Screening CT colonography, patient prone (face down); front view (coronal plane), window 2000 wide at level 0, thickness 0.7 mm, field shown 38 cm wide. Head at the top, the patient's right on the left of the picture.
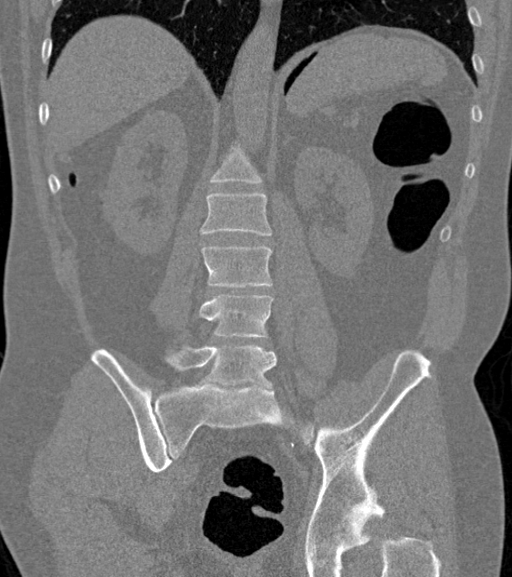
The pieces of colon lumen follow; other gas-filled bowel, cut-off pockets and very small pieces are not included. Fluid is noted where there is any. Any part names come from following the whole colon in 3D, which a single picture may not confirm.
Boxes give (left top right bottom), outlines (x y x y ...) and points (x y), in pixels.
3 separate pieces of colon lumen.
1. Rectum, near the midline: outline (246 457 270 466 274 470 272 476 279 478 281 510 275 512 257 504 250 510 259 518 276 520 282 531 242 557 214 543 204 534 203 525 210 500 220 492 243 500 251 498 253 493 245 486 224 481 224 469 230 462); 3.7 cm wide.
2. Descending colon, on the patient's left: (373 102 450 165); 4.4 cm wide.
3. Descending colon, on the patient's left: (388 179 448 251); 3.4 cm wide.